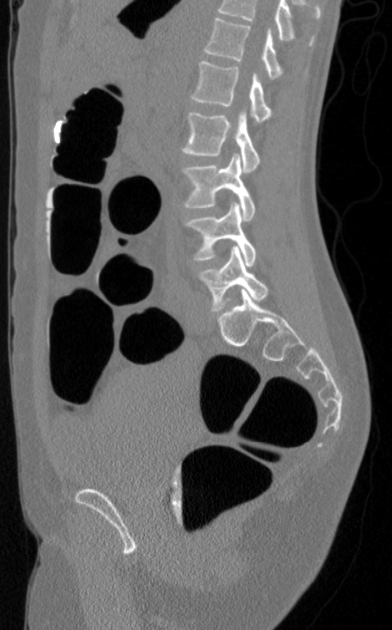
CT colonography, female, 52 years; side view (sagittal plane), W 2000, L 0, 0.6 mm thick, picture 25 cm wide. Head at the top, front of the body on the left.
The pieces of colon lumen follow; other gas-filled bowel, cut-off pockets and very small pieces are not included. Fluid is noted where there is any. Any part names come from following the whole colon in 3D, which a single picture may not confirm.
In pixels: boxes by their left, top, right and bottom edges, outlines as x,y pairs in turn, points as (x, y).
The fluid lies against the front wall of the bowel, so the patient is prone.
The plane lies 2 cm left of the midline. 10 separate pieces of colon lumen.
Transverse colon at (l=46, t=184, r=100, b=273): 3.4 cm wide, 10% of it is fluid, tagged bright, near 450 HU, up to 6 mm deep, fluid at (l=46, t=188, r=55, b=258). Transverse colon at (l=50, t=290, r=113, b=402): 4.0 cm wide. Transverse colon at (l=54, t=88, r=122, b=182): 3.5 cm wide, fluid fills about 5%, contrast-tagged, about 1210 HU, up to 10 mm deep, fluid at (l=54, t=113, r=68, b=142). Sigmoid colon at (l=100, t=254, r=151, b=304): 2.8 cm wide. Sigmoid colon at (l=109, t=177, r=159, b=233): 3.1 cm wide. Sigmoid colon at (l=120, t=308, r=183, b=363): 3.1 cm wide. Rectum at (l=171, t=446, r=270, b=529): 4.1 cm wide, about 10% fluid, contrast-tagged, about 350 HU, up to 9 mm deep, fluid at (l=171, t=461, r=184, b=527). Sigmoid colon at (l=201, t=356, r=259, b=432): 3.3 cm wide. Upper rectum or lowest sigmoid colon at (l=240, t=377, r=316, b=446): 3.8 cm wide. Rectum at (l=244, t=447, r=277, b=460): 0.5 cm wide.